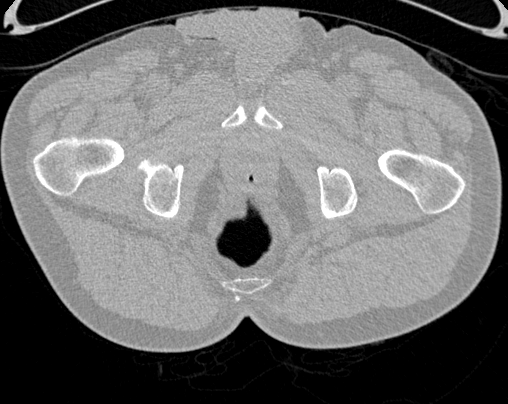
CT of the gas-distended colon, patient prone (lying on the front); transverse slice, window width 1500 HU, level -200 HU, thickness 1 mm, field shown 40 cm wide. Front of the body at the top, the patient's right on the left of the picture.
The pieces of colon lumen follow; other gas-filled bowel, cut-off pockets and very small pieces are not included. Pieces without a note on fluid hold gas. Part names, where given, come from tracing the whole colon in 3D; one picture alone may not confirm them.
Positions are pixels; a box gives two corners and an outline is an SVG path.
Height: about 16 cm below the iliac crests. One piece of colon lumen.
1. Rectum, near the midline: outline M250 209L253 213L251 216L257 215L266 226L270 239L266 250L254 262L243 266L231 256L221 253L218 243L226 224L239 220L245 221Z; 3.2 cm wide.